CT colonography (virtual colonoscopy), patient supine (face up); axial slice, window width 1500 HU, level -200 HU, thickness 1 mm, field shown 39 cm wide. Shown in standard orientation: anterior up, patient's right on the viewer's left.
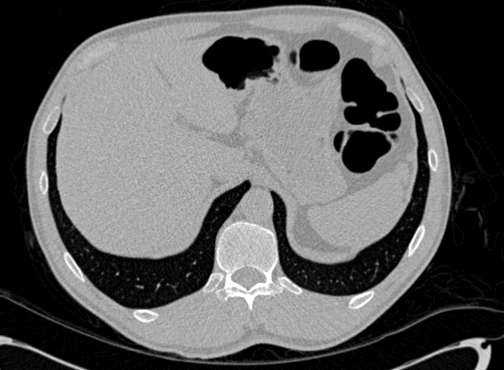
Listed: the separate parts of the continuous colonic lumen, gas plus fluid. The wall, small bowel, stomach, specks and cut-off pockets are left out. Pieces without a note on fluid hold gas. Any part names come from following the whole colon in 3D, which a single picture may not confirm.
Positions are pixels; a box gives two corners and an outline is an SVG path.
The slice lies about 15 cm above the top of the iliac crests. 4 separate pieces of colon lumen.
Transverse colon, on the patient's left, at x1=300 y1=40 x2=338 y2=70: 2.3 cm wide. Descending colon near the left colic (splenic) flexure, on the patient's left, at x1=334 y1=131 x2=342 y2=150: 0.6 cm wide. Left colic (splenic) flexure running into the transverse colon, on the patient's left, at x1=342 y1=59 x2=399 y2=130: 2.7 cm wide. Left colic (splenic) flexure, on the patient's left, at x1=342 y1=131 x2=390 y2=172: 2.6 cm wide.